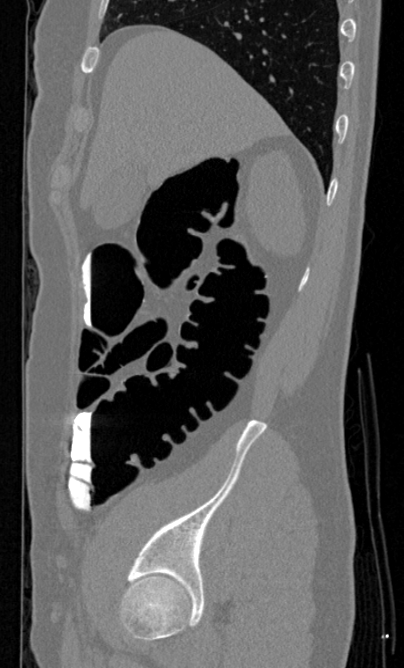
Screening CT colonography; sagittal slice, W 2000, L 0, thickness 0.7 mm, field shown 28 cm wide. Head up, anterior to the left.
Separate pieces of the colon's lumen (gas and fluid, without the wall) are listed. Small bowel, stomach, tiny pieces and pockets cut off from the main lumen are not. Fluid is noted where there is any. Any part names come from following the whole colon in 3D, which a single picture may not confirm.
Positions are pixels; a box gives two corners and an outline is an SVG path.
The fluid lies against the front wall of the bowel, so the patient is prone.
The plane lies 9 cm right of the midline. Colon lumen: 3 pieces.
Stretch from the ascending colon to the cecum at outline M225 238L241 245L265 280L253 291L266 296L268 310L255 318L264 325L257 346L243 345L252 352L247 372L241 378L222 373L237 387L219 410L209 400L204 403L209 417L188 408L197 425L191 431L179 427L182 441L161 434L171 447L166 456H153L152 466L145 467L136 452L130 453L124 463L137 469L132 481L88 510L76 506L68 488L75 417L112 402L116 392L127 390L130 377L142 375L157 387V375L172 380L187 367L177 359V347H199L181 335L183 323L199 324L190 319L191 304L215 300L199 293L209 273L220 276L219 267L236 268L220 262L217 245Z: 4.2 cm wide, fluid fills about 10%, tagged (1170 HU), up to 19 mm deep, fluid at x1=68 y1=411 x2=95 y2=510. Transverse colon at x1=82 y1=244 x2=143 y2=335: 3.8 cm wide, 15% of it is fluid, tagged bright, near 1060 HU, up to 8 mm deep, fluid at x1=82 y1=251 x2=92 y2=325. Transverse colon running into the right colic (hepatic) flexure at outline M210 159L226 163L233 159L238 164L232 222L224 227L218 224L228 210L227 200L222 201L215 214L204 207L199 213L210 223L206 231L186 228L188 234L200 238L199 254L167 286L161 287L149 275L145 266L148 259L138 246L141 216L152 193L166 179Z: 3.5 cm wide.